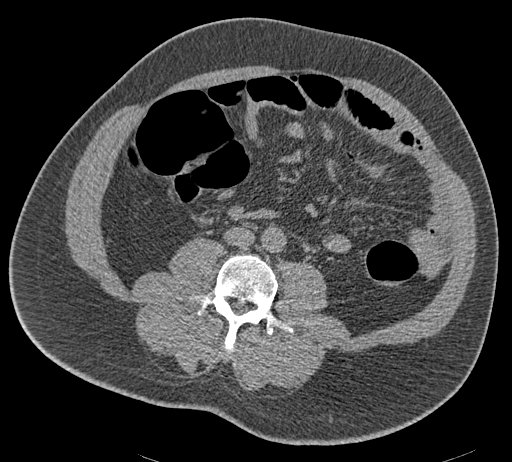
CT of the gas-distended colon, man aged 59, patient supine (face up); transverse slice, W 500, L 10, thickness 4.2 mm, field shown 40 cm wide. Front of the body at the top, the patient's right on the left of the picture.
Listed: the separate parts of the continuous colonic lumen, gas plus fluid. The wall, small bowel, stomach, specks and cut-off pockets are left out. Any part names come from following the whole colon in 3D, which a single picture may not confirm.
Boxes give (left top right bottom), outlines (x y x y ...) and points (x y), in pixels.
Level: about 3 cm above the top of the iliac crests. The open lumen of the colon shows in 3 places.
Cecum near the ascending colon, on the patient's right, at outline (189 91 205 96 197 113 205 116 214 105 231 135 212 148 194 152 172 173 156 172 143 159 137 141 139 129 155 104): 4.7 cm wide, gas-filled, no fluid. Cecum, near the midline, at (194 143 247 186): 2.7 cm wide, no fluid. Descending colon, on the patient's left, at (368 242 415 278): 2.8 cm wide, filled with gas.